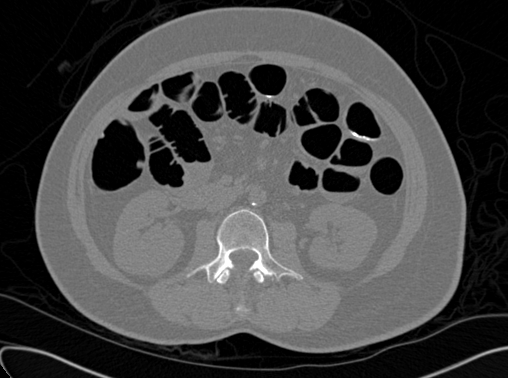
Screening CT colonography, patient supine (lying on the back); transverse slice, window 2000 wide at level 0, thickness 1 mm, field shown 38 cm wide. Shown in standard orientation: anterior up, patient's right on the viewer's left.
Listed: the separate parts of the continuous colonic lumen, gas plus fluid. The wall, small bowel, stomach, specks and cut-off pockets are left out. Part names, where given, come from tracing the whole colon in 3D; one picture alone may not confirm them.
In pixels: boxes by their left, top, right and bottom edges, outlines as x,y pairs in turn, points as (x, y).
Height: about 5 cm above the iliac crests. 4 separate pieces of colon lumen.
| Part | Side | Place | Width | Content |
| --- | --- | --- | --- | --- |
| ascending colon | on the patient's right | (l=92, t=120, r=144, b=189) | 3.2 cm | no fluid |
| transverse colon | near the midline | (l=250, t=65, r=285, b=94) | 2.2 cm | no fluid |
| transverse colon | on the patient's left | (l=347, t=103, r=379, b=139) | 2.0 cm | 10% of it is fluid, tagged bright, near 740 HU, fluid at (l=351, t=130, r=370, b=139) |
| descending colon | on the patient's left | (l=371, t=158, r=402, b=193) | 2.3 cm | no fluid |
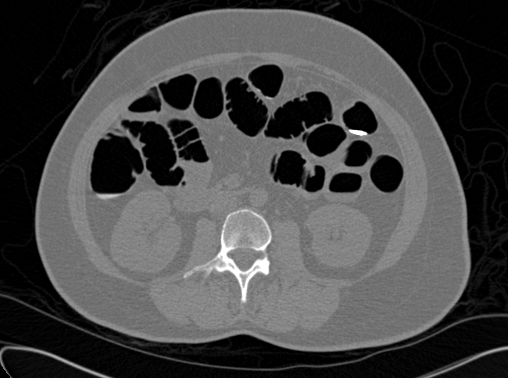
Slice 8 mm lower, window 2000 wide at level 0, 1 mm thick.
The open lumen of the colon shows in 4 places.
| Part | Side | Place | Width | Content |
| --- | --- | --- | --- | --- |
| ascending colon | on the patient's right | (l=91, t=134, r=142, b=198) | 3.0 cm | fluid fills about 5%, tagged bright, near 400 HU, up to 5 mm deep, fluid at (l=97, t=192, r=120, b=198) |
| transverse colon | near the midline | (l=249, t=65, r=282, b=96) | 1.9 cm | gas only |
| transverse colon | on the patient's left | (l=343, t=102, r=376, b=135) | 2.1 cm | fluid fills about 10%, tagged bright, near 3050 HU, up to 6 mm deep, fluid at (l=349, t=128, r=366, b=135) |
| descending colon | on the patient's left | (l=371, t=156, r=402, b=191) | 2.3 cm | gas-filled, no fluid |
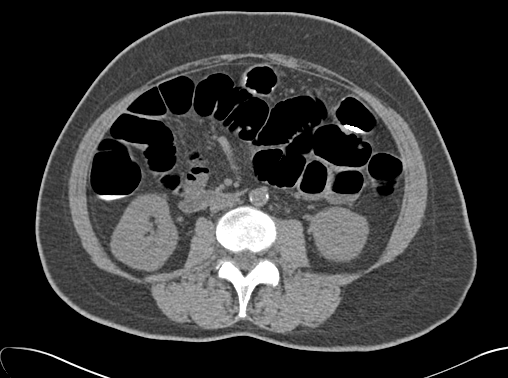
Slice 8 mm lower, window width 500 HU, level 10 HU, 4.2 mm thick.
Colon lumen: 5 pieces.
| Part | Side | Place | Width | Content |
| --- | --- | --- | --- | --- |
| ascending colon | on the patient's right | (l=92, t=151, r=139, b=199) | 3.2 cm | about 5% fluid, contrast-tagged, about 390 HU, up to 5 mm deep, fluid at (l=100, t=193, r=124, b=199) |
| ascending colon | on the patient's right | (l=100, t=141, r=117, b=148) | 0.6 cm | no fluid |
| transverse colon | near the midline | (l=247, t=67, r=275, b=90) | 1.6 cm | no fluid |
| transverse colon | on the patient's left | (l=338, t=98, r=372, b=130) | 2.0 cm | fluid fills about 10%, tagged bright, near 2000 HU, up to 5 mm deep, fluid at (l=343, t=124, r=360, b=130) |
| descending colon | on the patient's left | (l=369, t=154, r=400, b=175) | 1.5 cm | filled with gas |